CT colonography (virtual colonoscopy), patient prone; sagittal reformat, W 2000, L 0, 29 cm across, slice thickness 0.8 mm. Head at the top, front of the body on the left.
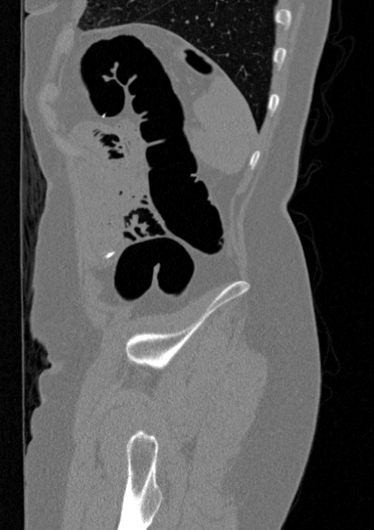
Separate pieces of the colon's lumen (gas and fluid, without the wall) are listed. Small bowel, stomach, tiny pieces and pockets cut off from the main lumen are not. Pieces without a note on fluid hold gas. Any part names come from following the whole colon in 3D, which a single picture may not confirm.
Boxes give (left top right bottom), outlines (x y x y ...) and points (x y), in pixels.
The plane lies 10 cm left of the midline. The open lumen of the colon shows in 2 places.
1. Descending colon running into the splenic flexure: outline (118 36 132 36 152 53 179 102 181 130 196 166 189 176 203 183 220 222 222 241 213 253 172 232 153 202 146 151 166 139 142 136 148 112 134 110 136 95 129 91 138 76 122 83 115 60 112 76 101 77 122 88 121 110 106 116 92 102 82 58 93 44); 3.8 cm wide.
2. Sigmoid colon near the descending colon: (115 237 193 299); 2.8 cm wide.